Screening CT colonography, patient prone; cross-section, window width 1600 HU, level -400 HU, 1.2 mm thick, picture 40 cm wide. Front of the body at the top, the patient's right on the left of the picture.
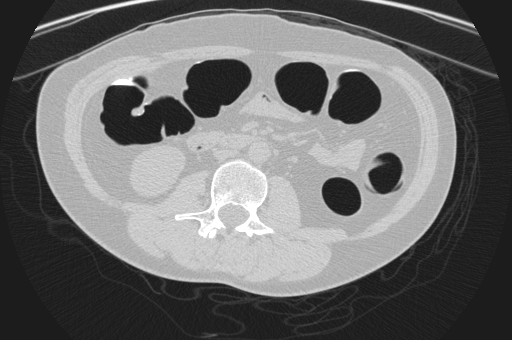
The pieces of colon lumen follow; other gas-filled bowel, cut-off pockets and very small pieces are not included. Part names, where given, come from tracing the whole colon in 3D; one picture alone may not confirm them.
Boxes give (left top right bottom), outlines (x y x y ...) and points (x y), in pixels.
Level: about 5 cm above the top of the iliac crests. Colon lumen: 6 pieces.
1. Right colic (hepatic) flexure, on the patient's right: (101 86 193 144); 2.3 cm wide; gas-filled; some tagged residue lies along the wall.
2. Transverse colon, near the midline: (184 60 250 116); 3.6 cm wide; filled with gas.
3. Transverse colon, on the patient's left: (276 63 327 113); 3.5 cm wide; no fluid.
4. Descending colon, on the patient's left: (322 178 360 214); 2.6 cm wide; gas only.
5. Transverse colon, on the patient's left: (329 72 380 123); 3.3 cm wide; gas only.
6. Transverse colon, on the patient's left: (369 153 401 193); 2.0 cm wide; filled with gas.
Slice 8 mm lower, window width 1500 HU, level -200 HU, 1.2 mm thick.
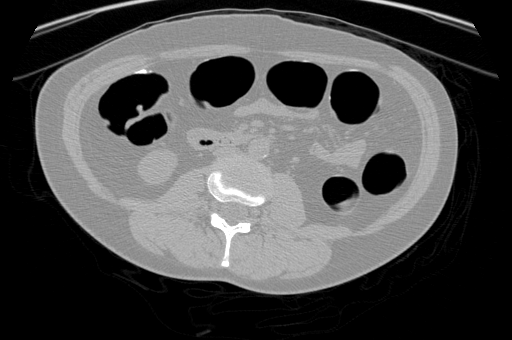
The open lumen of the colon shows in 6 places.
1. Right colic (hepatic) flexure running into the ascending colon, on the patient's right: (99 74 167 144); 2.7 cm wide; gas, with bright residue at its wall.
2. Transverse colon, near the midline: (190 57 254 106); 3.6 cm wide; gas only.
3. Transverse colon, on the patient's left: (267 61 326 106); 3.4 cm wide; no fluid.
4. Descending colon, on the patient's left: (323 177 357 204); 1.9 cm wide; no fluid.
5. Transverse colon, on the patient's left: (331 72 378 123); 3.6 cm wide; gas only.
6. Transverse colon, on the patient's left: (362 153 405 194); 2.8 cm wide; filled with gas.
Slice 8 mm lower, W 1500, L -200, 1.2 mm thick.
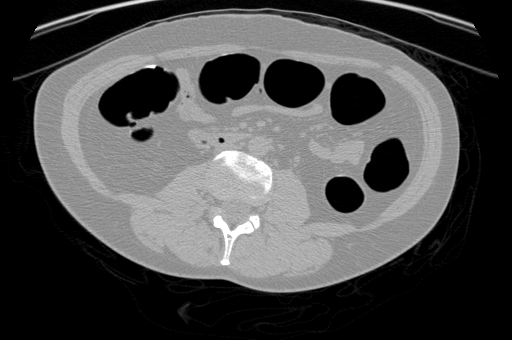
Colon lumen: 7 pieces.
1. Right colic (hepatic) flexure running into the ascending colon, on the patient's right: outline (156 67 172 74 177 81 175 94 166 107 162 111 150 110 140 118 133 117 132 112 128 111 124 117 133 125 117 125 106 119 99 108 105 91 129 75); 3.3 cm wide; gas, with bright residue at its wall.
2. Right colic (hepatic) flexure, on the patient's right: (132 129 151 140); 0.8 cm wide; gas only.
3. Transverse colon, near the midline: (200 54 259 103); 3.3 cm wide; gas only.
4. Transverse colon, on the patient's left: (264 60 323 107); 3.6 cm wide; gas only.
5. Descending colon, on the patient's left: (326 177 363 212); 2.5 cm wide; gas only.
6. Transverse colon, on the patient's left: (331 74 384 124); 3.6 cm wide; no fluid.
7. Transverse colon, on the patient's left: (364 139 408 191); 3.0 cm wide; gas-filled, no fluid.